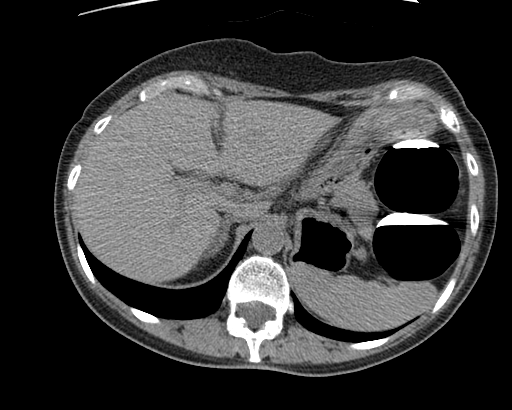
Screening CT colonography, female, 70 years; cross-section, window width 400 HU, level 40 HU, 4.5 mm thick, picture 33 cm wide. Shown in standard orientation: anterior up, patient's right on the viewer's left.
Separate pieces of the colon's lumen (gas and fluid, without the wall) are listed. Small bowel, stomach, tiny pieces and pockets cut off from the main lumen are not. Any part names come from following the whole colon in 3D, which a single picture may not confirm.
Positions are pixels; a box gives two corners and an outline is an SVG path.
Position: prone (lying on the front), as the fluid layers on the anterior side.
Level: about 13 cm above the top of the iliac crests. The open lumen of the colon shows in 2 places.
1. Colonic loop, on the patient's left: x1=374 y1=214 x2=458 y2=276; 3.6 cm wide; about 15% fluid, contrast-tagged, about 1400 HU, up to 10 mm deep, fluid at x1=378 y1=214 x2=447 y2=228.
2. Colonic loop, on the patient's left: x1=376 y1=140 x2=456 y2=211; 4.5 cm wide; 5% of it is fluid, tagged (2040 HU), up to 8 mm deep, fluid at x1=393 y1=140 x2=438 y2=151.